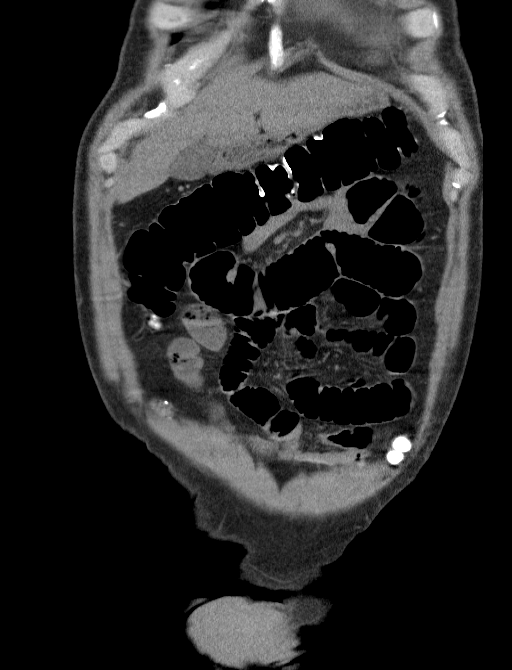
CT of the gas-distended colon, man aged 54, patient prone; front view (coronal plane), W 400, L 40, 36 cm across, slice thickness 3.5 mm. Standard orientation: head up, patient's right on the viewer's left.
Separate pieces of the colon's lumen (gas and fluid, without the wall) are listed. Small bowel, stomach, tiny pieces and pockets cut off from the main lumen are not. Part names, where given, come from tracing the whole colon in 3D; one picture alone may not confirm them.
Boxes give (left top right bottom), outlines (x y x y ...) and points (x y), in pixels.
The open lumen of the colon shows in 4 places.
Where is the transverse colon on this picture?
On the patient's right, outline (228 173 251 175 266 218 259 222 252 213 252 228 244 234 237 226 239 238 235 242 219 245 212 239 212 250 200 254 194 250 191 259 182 259 181 284 177 288 167 283 159 286 174 296 164 300 173 305 166 315 155 311 145 300 134 300 131 277 145 276 126 267 131 238 138 231 149 234 153 224 166 231 160 216 168 207 178 205 204 186 214 189 214 180), 3.6 cm wide, filled with gas; near the midline, outline (262 168 266 168 272 172 277 168 280 168 285 172 286 179 289 183 289 187 282 193 282 196 289 204 283 210 276 213 271 211 265 189 257 174 257 171), 1.7 cm wide, gas-filled; some tagged residue lies along the wall; on the patient's left, outline (390 109 401 114 401 129 413 145 407 152 400 144 395 146 398 163 385 168 378 155 374 155 375 169 368 169 345 184 340 177 339 185 333 188 327 187 319 174 321 192 301 200 300 181 286 157 289 150 302 148 311 157 308 142 325 140 324 131 345 120 358 121 364 139 370 137 366 121 376 120 388 131 384 114), 3.4 cm wide, gas, with bright residue at its wall.
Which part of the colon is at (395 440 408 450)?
Sigmoid colon, 0.7 cm wide, fluid-filled, almost no gas, tagged bright, near 1670 HU.